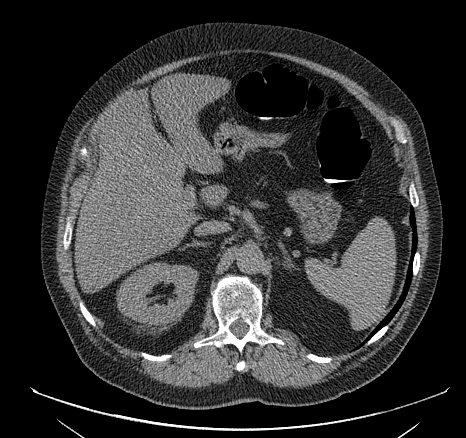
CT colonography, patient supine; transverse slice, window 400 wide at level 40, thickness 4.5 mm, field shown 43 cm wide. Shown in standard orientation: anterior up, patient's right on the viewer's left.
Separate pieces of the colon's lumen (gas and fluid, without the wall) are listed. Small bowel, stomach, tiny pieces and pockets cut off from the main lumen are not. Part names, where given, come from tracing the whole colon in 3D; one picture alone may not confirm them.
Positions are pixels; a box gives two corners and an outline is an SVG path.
The slice lies about 11 cm above the iliac crests. 3 separate pieces of colon lumen.
1. Transverse colon, on the patient's left: x1=237 y1=66 x2=306 y2=118; 3.5 cm wide; gas only.
2. Transverse colon, on the patient's left: x1=308 y1=90 x2=320 y2=105; 1.1 cm wide; gas only.
3. Splenic flexure, on the patient's left: x1=318 y1=109 x2=369 y2=178; 4.1 cm wide; gas-filled; some tagged residue lies along the wall.